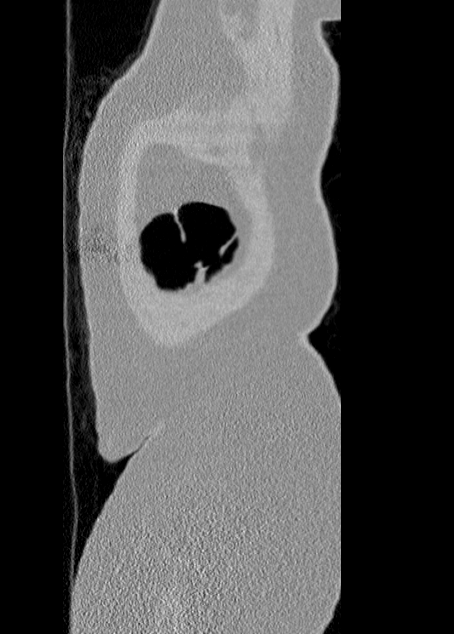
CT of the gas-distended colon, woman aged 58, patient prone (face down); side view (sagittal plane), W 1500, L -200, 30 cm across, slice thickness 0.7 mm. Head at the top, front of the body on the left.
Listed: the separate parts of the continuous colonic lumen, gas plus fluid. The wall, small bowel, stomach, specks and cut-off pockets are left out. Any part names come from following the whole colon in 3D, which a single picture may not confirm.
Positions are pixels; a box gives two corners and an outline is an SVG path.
The plane lies 15 cm right of the midline. One piece of colon lumen.
1. Colonic loop: x1=141 y1=202 x2=236 y2=289; 3.0 cm wide; no fluid.